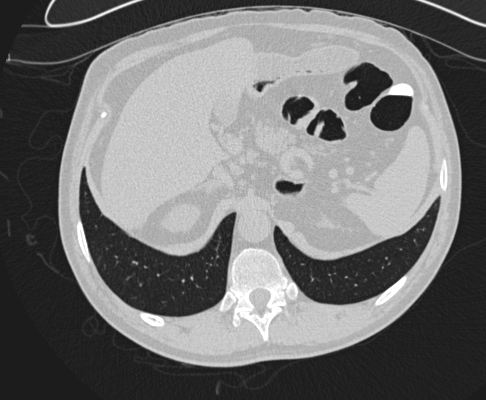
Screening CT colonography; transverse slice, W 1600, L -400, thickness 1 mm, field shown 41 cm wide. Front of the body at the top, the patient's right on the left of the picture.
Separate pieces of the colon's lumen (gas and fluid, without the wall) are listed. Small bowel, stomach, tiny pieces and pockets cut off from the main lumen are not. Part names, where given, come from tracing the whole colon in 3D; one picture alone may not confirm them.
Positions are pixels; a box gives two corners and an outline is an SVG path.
The fluid lies against the front wall of the bowel, so the patient is prone (lying on the front).
Height: about 14 cm above the top of the iliac crests. The open lumen of the colon shows in 2 places.
1. Splenic flexure running into the transverse colon, on the patient's left: outline M365 63L371 64L386 73L391 80V84L383 89L370 103L357 109H350L346 106V96L357 85L358 81L354 79L345 82L344 78L347 73Z; 2.3 cm wide; gas only.
2. Descending colon running into the splenic flexure, on the patient's left: x1=371 y1=84 x2=412 y2=130; 2.7 cm wide; about 20% fluid, contrast-tagged, about 1200 HU, up to 12 mm deep, fluid at x1=389 y1=84 x2=412 y2=97.